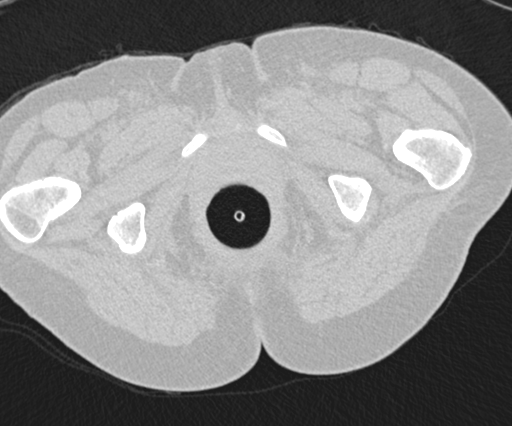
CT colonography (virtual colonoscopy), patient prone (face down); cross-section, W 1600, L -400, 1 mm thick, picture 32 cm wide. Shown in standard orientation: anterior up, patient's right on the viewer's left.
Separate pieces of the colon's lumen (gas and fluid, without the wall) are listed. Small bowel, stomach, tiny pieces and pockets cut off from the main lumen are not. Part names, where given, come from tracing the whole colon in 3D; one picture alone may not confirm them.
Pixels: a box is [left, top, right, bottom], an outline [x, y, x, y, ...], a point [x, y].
The slice lies about 16 cm below the iliac crests. Colon lumen: one piece.
Rectum at [207, 186, 269, 247]: 3.8 cm wide, filled with gas.